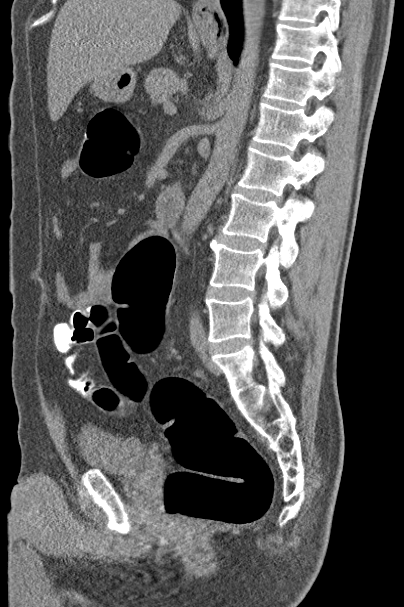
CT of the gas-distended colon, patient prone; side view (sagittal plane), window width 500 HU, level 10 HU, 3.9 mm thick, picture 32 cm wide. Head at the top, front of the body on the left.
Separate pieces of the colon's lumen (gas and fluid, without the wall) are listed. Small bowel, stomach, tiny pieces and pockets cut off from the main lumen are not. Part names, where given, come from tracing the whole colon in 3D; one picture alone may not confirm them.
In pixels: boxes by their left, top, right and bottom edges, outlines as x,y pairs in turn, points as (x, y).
The plane lies 1 cm left of the midline. 4 separate pieces of colon lumen.
Transverse colon at (l=81, t=111, r=138, b=176): 3.1 cm wide, filled with gas. Sigmoid colon at outline (112,335,117,339,120,348,127,355,123,363,126,365,132,363,142,380,142,392,138,398,134,398,121,389,106,369,98,342): 1.9 cm wide, gas only. Sigmoid colon at (l=113, t=237, r=174, b=350): 4.3 cm wide, filled with gas. Rectum near the sigmoid colon at outline (167,379,185,381,201,392,204,400,213,401,234,428,231,438,246,442,267,468,271,477,270,500,256,518,236,522,168,510,166,489,173,474,187,473,236,484,249,481,241,476,193,469,178,460,166,430,179,416,163,422,156,417,152,404,156,386): 4.6 cm wide, no fluid.